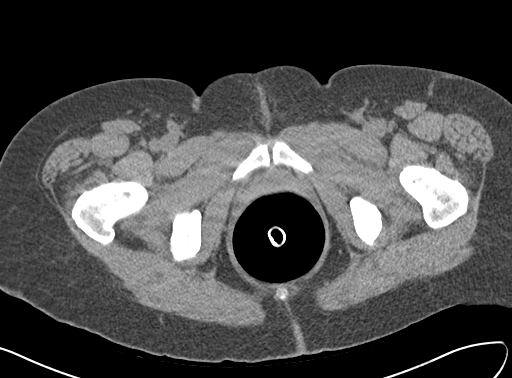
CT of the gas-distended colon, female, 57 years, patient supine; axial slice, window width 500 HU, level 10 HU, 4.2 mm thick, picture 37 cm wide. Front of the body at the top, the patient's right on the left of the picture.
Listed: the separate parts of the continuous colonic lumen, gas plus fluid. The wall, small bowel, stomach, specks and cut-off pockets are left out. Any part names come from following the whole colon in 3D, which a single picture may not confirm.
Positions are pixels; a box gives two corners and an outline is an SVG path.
Level: about 15 cm below the top of the iliac crests. The open lumen of the colon shows in one place.
1. Rectum: x1=234 y1=196 x2=323 y2=279 (without the non-lumen island at outline M274 223H278L287 234V240L281 249L273 248L266 236L267 229L271 224Z); 2.7 cm wide; gas, with bright residue at its wall.